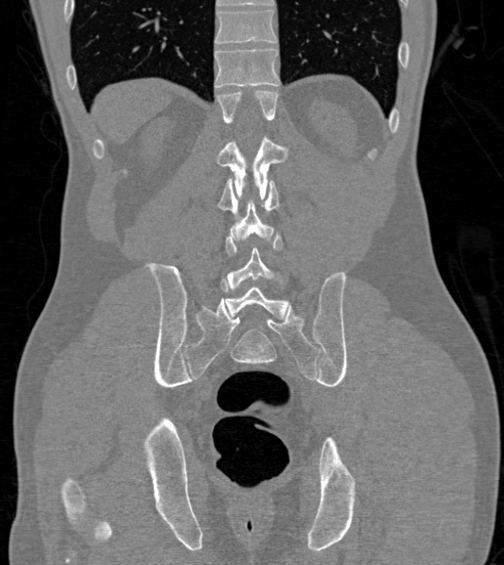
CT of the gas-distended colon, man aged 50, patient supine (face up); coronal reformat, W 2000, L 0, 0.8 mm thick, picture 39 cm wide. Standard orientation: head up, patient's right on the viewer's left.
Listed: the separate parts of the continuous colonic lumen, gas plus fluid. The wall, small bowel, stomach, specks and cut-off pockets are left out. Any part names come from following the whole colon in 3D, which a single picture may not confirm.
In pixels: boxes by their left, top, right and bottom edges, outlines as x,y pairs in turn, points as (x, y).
2 separate pieces of colon lumen.
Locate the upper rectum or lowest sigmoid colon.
Near the midline, (l=217, t=372, r=288, b=410), 2.6 cm wide, filled with gas.
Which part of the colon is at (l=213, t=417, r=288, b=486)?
Rectum, 4.3 cm wide, gas only.